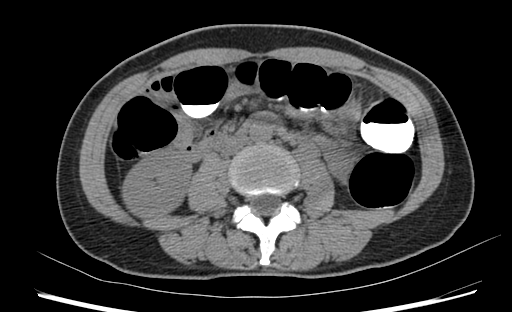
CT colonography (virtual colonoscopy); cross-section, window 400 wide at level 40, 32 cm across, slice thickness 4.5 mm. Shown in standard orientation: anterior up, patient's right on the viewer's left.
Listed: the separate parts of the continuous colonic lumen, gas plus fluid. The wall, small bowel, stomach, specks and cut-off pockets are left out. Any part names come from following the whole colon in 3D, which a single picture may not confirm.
Positions are pixels; a box gives two corners and an outline is an SVG path.
Patient supine: fluid settles along the posterior wall.
Height: about 4 cm above the iliac crests. The open lumen of the colon shows in 8 places.
1. Ascending colon, on the patient's right: x1=114 y1=136 x2=132 y2=156; 0.7 cm wide; no fluid.
2. Ascending colon, on the patient's right: x1=119 y1=98 x2=176 y2=150; 2.6 cm wide; filled with gas.
3. Transverse colon near the hepatic flexure, on the patient's right: x1=175 y1=67 x2=225 y2=117; 2.6 cm wide; about 20% fluid, contrast-tagged, about 900 HU, up to 11 mm deep, fluid at x1=182 y1=101 x2=217 y2=117.
4. Transverse colon, near the midline: x1=240 y1=65 x2=254 y2=79; 0.8 cm wide; gas-filled, no fluid.
5. Transverse colon, on the patient's left: x1=260 y1=60 x2=349 y2=106; 2.4 cm wide; filled with gas.
6. Descending colon, on the patient's left: x1=351 y1=154 x2=409 y2=205; 3.0 cm wide; gas-filled, no fluid.
7. Transverse colon, on the patient's left: x1=363 y1=106 x2=408 y2=152; 2.5 cm wide; about 75% fluid, tagged bright, near 1570 HU, up to 21 mm deep, fluid at x1=363 y1=120 x2=408 y2=152.
8. Descending colon, on the patient's left: x1=397 y1=156 x2=411 y2=174; 0.5 cm wide; gas-filled, no fluid.